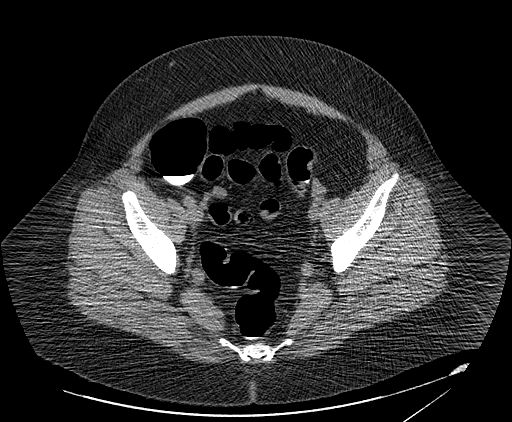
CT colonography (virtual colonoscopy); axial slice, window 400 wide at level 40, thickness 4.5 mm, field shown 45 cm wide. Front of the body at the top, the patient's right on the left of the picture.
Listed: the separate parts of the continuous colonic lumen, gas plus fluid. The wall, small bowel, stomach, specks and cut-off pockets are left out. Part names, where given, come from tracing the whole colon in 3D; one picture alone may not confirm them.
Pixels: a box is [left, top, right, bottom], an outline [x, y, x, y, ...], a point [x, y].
Patient supine: fluid settles along the posterior wall.
The slice lies about 10 cm below the top of the iliac crests. Colon lumen: 3 pieces.
Cecum, on the patient's right, at [152, 119, 205, 184]: 4.2 cm wide, 10% of it is fluid, contrast-tagged, about 1240 HU, up to 10 mm deep, fluid at [163, 173, 192, 184]. Sigmoid colon near the rectum, near the midline, at outline [206, 244, 224, 251, 220, 261, 222, 265, 229, 264, 234, 254, 245, 254, 276, 275, 278, 284, 273, 292, 275, 294, 267, 300, 274, 317, 271, 322, 261, 325, 261, 334, 247, 335, 242, 332, 236, 317, 238, 302, 245, 296, 252, 298, 262, 291, 259, 286, 249, 287, 256, 268, 252, 267, 241, 283, 216, 282, 202, 261, 202, 249]: 2.6 cm wide, gas, with bright residue at its wall. Sigmoid colon, on the patient's left, at [289, 148, 310, 179]: 1.5 cm wide, gas only.